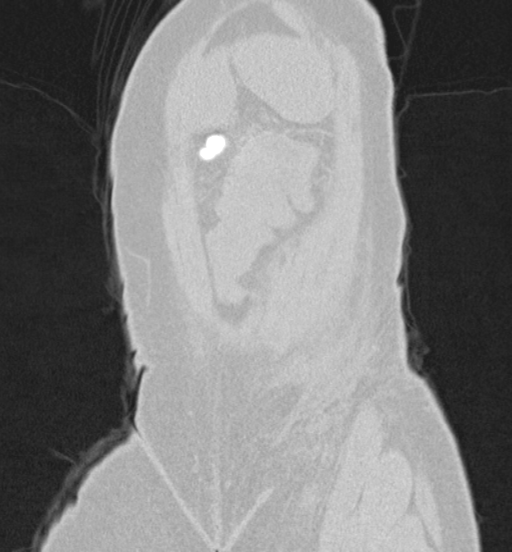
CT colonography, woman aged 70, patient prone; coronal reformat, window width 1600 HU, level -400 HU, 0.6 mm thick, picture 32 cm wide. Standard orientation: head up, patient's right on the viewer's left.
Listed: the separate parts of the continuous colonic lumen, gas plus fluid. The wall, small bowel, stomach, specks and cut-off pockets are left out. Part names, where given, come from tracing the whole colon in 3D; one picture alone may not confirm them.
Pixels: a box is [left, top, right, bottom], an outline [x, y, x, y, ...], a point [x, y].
Colon lumen: one piece.
1. Colonic loop, on the patient's right: outline [211, 136, 222, 137, 224, 140, 224, 145, 213, 157, 205, 159, 201, 157, 200, 151, 205, 148, 208, 138]; 1.0 cm wide; filled with fluid, tagged bright, near 900 HU.